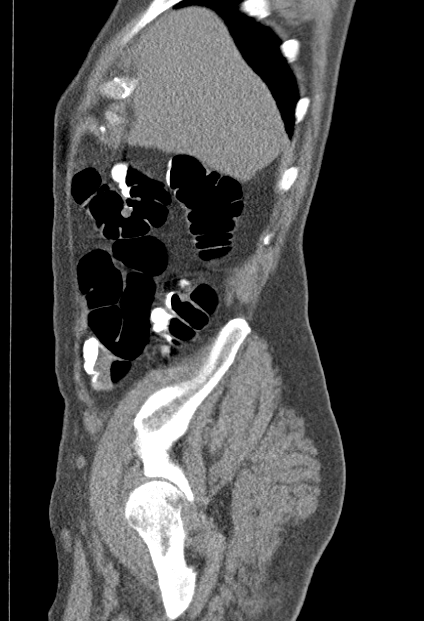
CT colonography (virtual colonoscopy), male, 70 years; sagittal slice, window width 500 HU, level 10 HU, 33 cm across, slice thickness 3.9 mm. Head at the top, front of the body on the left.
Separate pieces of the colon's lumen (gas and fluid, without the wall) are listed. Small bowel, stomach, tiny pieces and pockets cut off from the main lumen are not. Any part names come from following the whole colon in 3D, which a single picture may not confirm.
Pixels: a box is [left, top, right, bottom], an outline [x, y, x, y, ...], a point [x, y].
Position: prone, as the fluid layers on the front side.
The plane lies 14 cm right of the midline. The open lumen of the colon shows in 8 places.
| Part | Place | Width | Content |
| --- | --- | --- | --- |
| transverse colon | [73, 169, 99, 202] | 1.7 cm | no fluid |
| transverse colon near the hepatic flexure | outline [115, 167, 125, 167, 127, 172, 131, 171, 145, 180, 159, 184, 168, 199, 164, 202, 154, 196, 151, 198, 166, 210, 160, 224, 153, 224, 149, 218, 142, 216, 140, 219, 148, 226, 144, 233, 123, 236, 123, 226, 119, 223, 116, 225, 117, 237, 105, 235, 106, 222, 99, 221, 91, 209, 97, 198, 109, 193, 117, 195, 120, 200, 118, 213, 124, 219, 130, 218, 135, 209, 133, 205, 129, 205, 128, 200, 141, 202, 143, 199, 140, 195, 123, 194, 119, 181, 112, 176] | 1.9 cm | fluid fills about 10%, tagged (880 HU), up to 16 mm deep, fluid at [112, 167, 132, 196] |
| cecum | outline [152, 317, 170, 317, 170, 320, 175, 319, 187, 327, 192, 333, 188, 337, 178, 337, 171, 332, 171, 324, 168, 324, 167, 326, 157, 326, 152, 321] | 1.1 cm | 40% of it is fluid, tagged bright, near 800 HU, up to 16 mm deep, fluid at [151, 317, 171, 326] |
| cecum | outline [171, 293, 176, 296, 181, 304, 187, 302, 196, 311, 203, 315, 206, 321, 199, 328, 197, 328, 192, 325, 181, 314, 178, 313, 173, 307, 167, 306, 167, 296] | 1.1 cm | about 10% fluid, tagged bright, near 560 HU, up to 6 mm deep, fluid at [166, 295, 173, 306] |
| ascending colon | outline [176, 157, 193, 159, 204, 170, 206, 177, 215, 174, 214, 188, 225, 177, 237, 183, 240, 195, 228, 204, 241, 204, 237, 214, 229, 218, 229, 229, 193, 233, 193, 220, 189, 215, 196, 208, 187, 206, 178, 198, 177, 194, 182, 188, 180, 184, 173, 188, 167, 182, 167, 170] | 2.8 cm | almost all gas |
| cecum | outline [201, 285, 205, 285, 208, 287, 211, 290, 214, 297, 214, 303, 209, 312, 199, 302, 192, 298, 193, 293] | 1.4 cm | filled with gas |
| ascending colon | outline [223, 235, 230, 235, 229, 237, 223, 240, 228, 243, 218, 243, 202, 247, 198, 246, 199, 243, 203, 243, 206, 241, 204, 239, 198, 238] | 0.7 cm | filled with gas |
| ascending colon | [201, 248, 226, 257] | 0.6 cm | gas-filled, no fluid |